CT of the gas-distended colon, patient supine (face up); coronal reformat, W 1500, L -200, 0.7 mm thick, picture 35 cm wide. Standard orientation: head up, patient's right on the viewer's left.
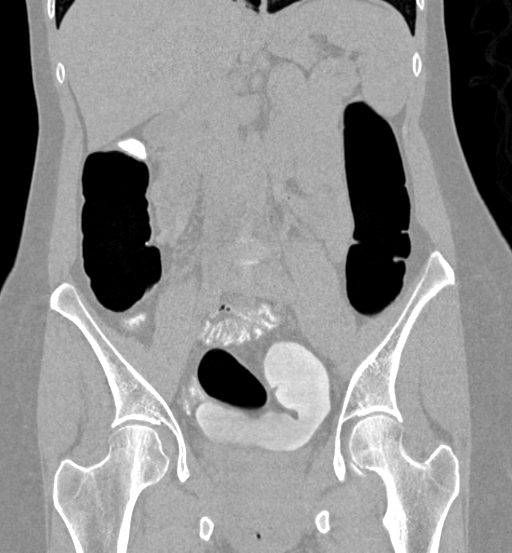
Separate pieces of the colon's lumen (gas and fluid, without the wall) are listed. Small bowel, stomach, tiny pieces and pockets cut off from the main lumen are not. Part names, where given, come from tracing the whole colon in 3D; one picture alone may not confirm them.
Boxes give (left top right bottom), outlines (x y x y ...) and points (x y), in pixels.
5 separate pieces of colon lumen.
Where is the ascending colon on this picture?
Ascending colon near the cecum, on the patient's right, (82 151 160 311), 4.4 cm wide, gas only; on the patient's right, outline (126 139 135 139 141 142 146 149 146 156 143 159 142 157 138 157 135 154 129 153 126 150 120 150 119 148 116 148 116 143), 1.0 cm wide, fluid-filled, almost no gas, tagged bright, near 1300 HU.
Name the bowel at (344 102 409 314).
Descending colon near the sigmoid colon, 3.9 cm wide, no fluid.
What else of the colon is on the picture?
Sigmoid colon, across the midline, outline (276 345 302 347 325 371 330 409 319 428 293 450 207 443 194 415 208 404 252 420 299 416 296 407 280 403 277 387 266 378 262 366 264 352), 3.4 cm wide, filled with fluid, contrast-tagged, about 300 HU.
Sigmoid colon, near the midline, (198 349 265 407), 2.9 cm wide, gas only.